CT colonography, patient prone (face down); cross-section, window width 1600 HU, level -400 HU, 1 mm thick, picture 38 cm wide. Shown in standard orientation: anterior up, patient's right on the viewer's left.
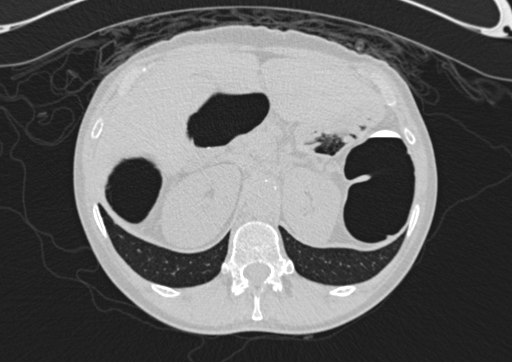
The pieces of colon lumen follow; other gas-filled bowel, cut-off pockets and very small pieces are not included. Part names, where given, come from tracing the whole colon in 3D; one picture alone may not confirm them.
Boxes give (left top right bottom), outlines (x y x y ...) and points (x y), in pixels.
Level: about 13 cm above the iliac crests. Colon lumen: 3 pieces.
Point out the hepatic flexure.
On the patient's right, (106 159 161 222), 3.7 cm wide, no fluid.
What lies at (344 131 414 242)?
Descending colon running into the splenic flexure, 4.3 cm wide, a little fluid, tagged (990 HU), up to 5 mm deep, fluid at (374 131 396 137).
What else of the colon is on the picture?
Transverse colon, near the midline, (188 93 268 146), 3.3 cm wide, gas only.